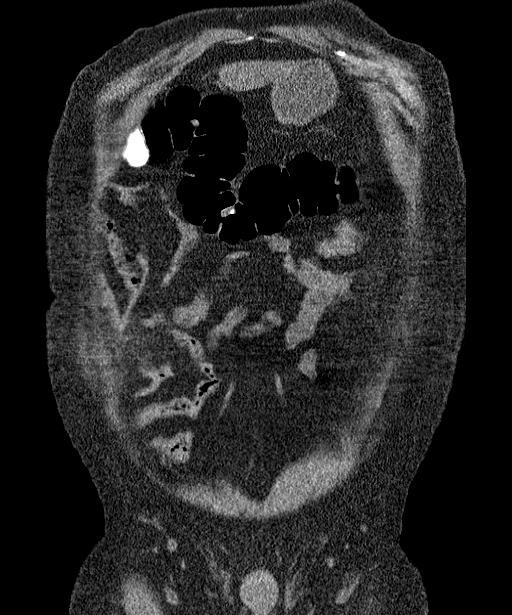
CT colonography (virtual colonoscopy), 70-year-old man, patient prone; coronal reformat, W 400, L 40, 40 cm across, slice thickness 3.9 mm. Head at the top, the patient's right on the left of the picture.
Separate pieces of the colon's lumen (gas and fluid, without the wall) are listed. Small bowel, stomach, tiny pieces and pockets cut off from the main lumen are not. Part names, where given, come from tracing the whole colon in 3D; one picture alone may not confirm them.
Pixels: a box is [left, top, right, bottom], an outline [x, y, x, y, ...], a point [x, y].
The open lumen of the colon shows in one place.
1. Transverse colon, across the midline: outline [180, 89, 195, 94, 197, 109, 208, 97, 229, 98, 239, 106, 235, 120, 243, 124, 245, 142, 233, 154, 241, 156, 242, 165, 231, 178, 214, 178, 227, 183, 216, 193, 234, 200, 218, 210, 220, 218, 236, 214, 238, 204, 245, 206, 241, 189, 255, 170, 275, 166, 291, 178, 288, 166, 302, 155, 332, 166, 335, 205, 324, 213, 317, 203, 314, 212, 305, 213, 296, 196, 295, 210, 285, 203, 288, 216, 279, 226, 262, 232, 253, 221, 253, 235, 233, 242, 221, 236, 222, 220, 212, 230, 204, 224, 207, 216, 192, 222, 184, 210, 191, 202, 181, 201, 178, 191, 185, 178, 197, 175, 185, 168, 186, 161, 206, 156, 190, 151, 195, 139, 208, 135, 196, 133, 201, 122, 188, 118, 191, 137, 177, 148, 166, 120, 167, 154, 150, 150, 138, 165, 126, 156, 132, 135, 143, 134, 148, 121, 164, 114, 169, 97]; 3.6 cm wide; about 5% fluid, tagged (1020 HU), fluid at [126, 132, 152, 165].